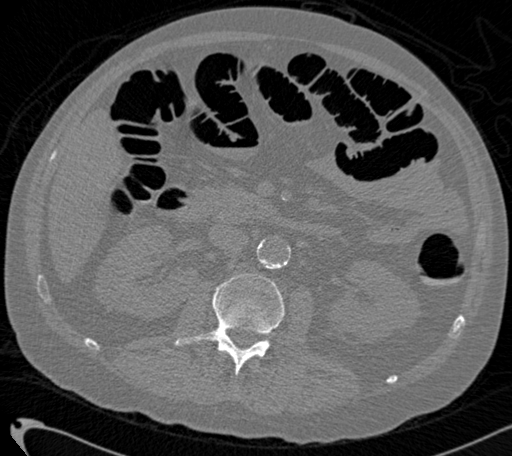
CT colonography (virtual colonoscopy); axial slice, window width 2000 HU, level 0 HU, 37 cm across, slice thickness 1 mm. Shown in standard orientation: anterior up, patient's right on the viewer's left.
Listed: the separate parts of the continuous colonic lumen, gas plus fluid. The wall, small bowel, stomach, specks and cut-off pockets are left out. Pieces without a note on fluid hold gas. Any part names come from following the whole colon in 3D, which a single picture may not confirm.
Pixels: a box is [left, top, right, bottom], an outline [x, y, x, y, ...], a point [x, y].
Patient supine (lying on the back): fluid settles along the back wall.
Height: about 7 cm above the iliac crests. The open lumen of the colon shows in 6 places.
1. Transverse colon, on the patient's right: [111, 70, 184, 123]; 3.0 cm wide.
2. Right colic (hepatic) flexure, on the patient's right: [112, 190, 131, 212]; 1.0 cm wide.
3. Transverse colon, on the patient's right: [118, 125, 156, 135]; 0.5 cm wide.
4. Transverse colon near the right colic (hepatic) flexure, on the patient's right: [121, 138, 159, 153]; 1.1 cm wide.
5. Transverse colon running into the right colic (hepatic) flexure, on the patient's right: [125, 165, 164, 199]; 1.5 cm wide.
6. Descending colon, on the patient's left: [419, 234, 462, 284]; 2.5 cm wide; fluid fills about 15%, tagged bright, near 210 HU, up to 7 mm deep, fluid at [424, 275, 459, 284].